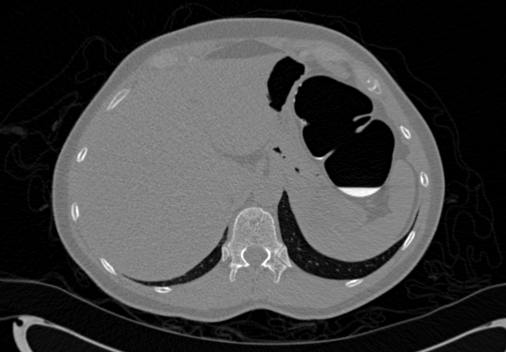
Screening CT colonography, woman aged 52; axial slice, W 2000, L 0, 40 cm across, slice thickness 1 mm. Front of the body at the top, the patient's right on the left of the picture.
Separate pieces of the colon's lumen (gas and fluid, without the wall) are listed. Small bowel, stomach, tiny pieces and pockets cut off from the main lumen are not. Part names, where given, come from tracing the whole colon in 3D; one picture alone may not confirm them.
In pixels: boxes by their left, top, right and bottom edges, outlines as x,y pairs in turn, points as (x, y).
Patient supine (lying on the back): fluid settles along the posterior wall.
Level: about 16 cm above the iliac crests. Colon lumen: one piece.
1. Splenic flexure running into the transverse colon, on the patient's left: outline (316,76,352,87,369,99,371,110,351,120,369,117,355,128,355,133,378,120,392,134,388,172,370,195,354,197,339,189,325,167,335,149,317,156,304,139,303,130,309,123,295,110,296,95,304,81); 4.5 cm wide; about 5% fluid, tagged (880 HU), up to 9 mm deep, fluid at (l=338, t=186, r=379, b=197).